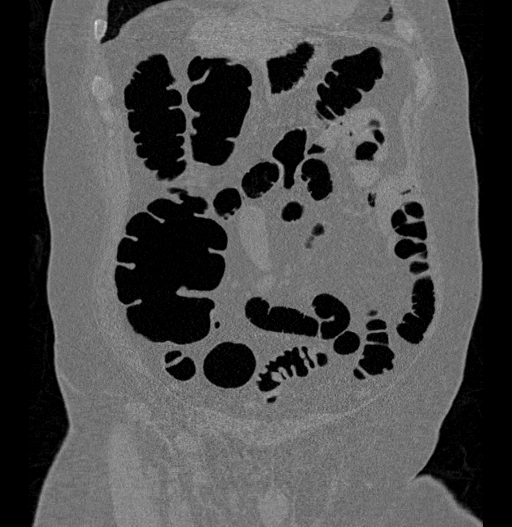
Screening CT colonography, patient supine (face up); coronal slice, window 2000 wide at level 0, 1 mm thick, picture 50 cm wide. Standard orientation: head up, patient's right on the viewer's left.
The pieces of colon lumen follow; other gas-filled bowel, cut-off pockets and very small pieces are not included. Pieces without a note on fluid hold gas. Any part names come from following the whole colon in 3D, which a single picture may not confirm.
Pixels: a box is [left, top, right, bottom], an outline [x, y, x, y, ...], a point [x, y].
The open lumen of the colon shows in 12 places.
Colonic loop, on the patient's right, at [115, 189, 226, 343]: 6.4 cm wide. Colonic loop, on the patient's right, at [125, 55, 185, 178]: 3.8 cm wide. Colonic loop, on the patient's right, at [187, 57, 251, 165]: 5.1 cm wide. Colonic loop, near the midline, at [204, 343, 254, 387]: 4.3 cm wide. Colonic loop, on the patient's left, at outline [293, 348, 297, 348, 298, 356, 306, 367, 306, 374, 298, 375, 296, 366, 291, 364, 289, 366, 290, 376, 287, 370, 279, 365, 276, 368, 277, 371, 269, 371, 270, 378, 278, 384, 268, 390, 261, 390, 258, 382, 262, 378, 259, 375, 268, 371, 266, 366, 270, 365, 270, 361, 275, 362, 277, 357, 283, 357, 284, 352, 291, 352]: 1.3 cm wide. Colonic loop, on the patient's left, at [302, 347, 313, 367]: 0.4 cm wide. Colonic loop, on the patient's left, at outline [372, 47, 380, 53, 380, 77, 374, 79, 371, 88, 366, 91, 357, 87, 356, 90, 360, 93, 359, 101, 353, 102, 349, 107, 343, 106, 342, 115, 338, 115, 327, 104, 324, 106, 333, 118, 329, 119, 321, 114, 317, 108, 317, 102, 322, 101, 317, 90, 318, 85, 322, 84, 329, 89, 330, 84, 325, 81, 326, 75, 329, 72, 336, 76, 340, 73, 333, 69, 332, 64]: 3.2 cm wide. Colonic loop, on the patient's left, at [317, 353, 326, 365]: 0.8 cm wide. Colonic loop, on the patient's left, at [354, 369, 364, 378]: 0.5 cm wide. Colonic loop, on the patient's left, at [359, 345, 393, 374]: 2.4 cm wide. Colonic loop, on the patient's left, at [367, 320, 385, 329]: 0.9 cm wide. Colonic loop, on the patient's left, at [367, 332, 387, 343]: 0.9 cm wide.